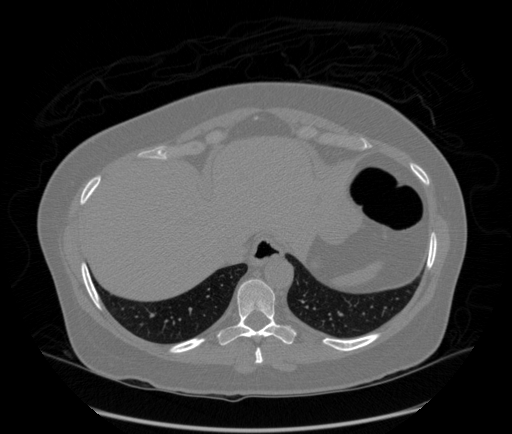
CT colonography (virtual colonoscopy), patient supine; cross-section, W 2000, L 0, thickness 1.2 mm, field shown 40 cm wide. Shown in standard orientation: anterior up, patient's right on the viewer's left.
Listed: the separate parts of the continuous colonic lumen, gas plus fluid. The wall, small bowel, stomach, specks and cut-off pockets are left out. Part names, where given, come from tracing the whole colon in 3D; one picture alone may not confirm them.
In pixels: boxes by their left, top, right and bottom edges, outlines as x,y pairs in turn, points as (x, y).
The slice lies about 21 cm above the iliac crests. The open lumen of the colon shows in one place.
| Part | Side | Place | Width | Content |
| --- | --- | --- | --- | --- |
| left colic (splenic) flexure | on the patient's left | (l=350, t=168, r=421, b=229) | 3.2 cm | no fluid |